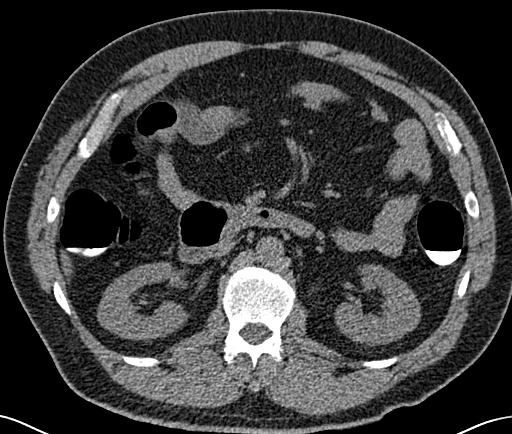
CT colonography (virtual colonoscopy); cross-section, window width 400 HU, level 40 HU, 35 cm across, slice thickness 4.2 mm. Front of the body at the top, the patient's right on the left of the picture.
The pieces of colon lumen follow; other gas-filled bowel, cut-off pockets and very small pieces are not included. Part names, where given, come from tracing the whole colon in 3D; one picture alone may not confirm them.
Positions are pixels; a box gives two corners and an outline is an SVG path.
Patient supine (face up): fluid settles along the posterior wall.
Height: about 10 cm above the iliac crests. 3 separate pieces of colon lumen.
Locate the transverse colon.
On the patient's right, x1=114 y1=143 x2=132 y2=159, 1.0 cm wide, no fluid.
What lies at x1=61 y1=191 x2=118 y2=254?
Ascending colon, 3.3 cm wide, 10% of it is fluid, tagged (360 HU), up to 7 mm deep, fluid at x1=66 y1=245 x2=104 y2=254.
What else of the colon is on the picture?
Descending colon, on the patient's left, x1=419 y1=202 x2=461 y2=264, 2.9 cm wide, fluid fills about 20%, tagged bright, near 1030 HU, up to 12 mm deep, fluid at x1=427 y1=248 x2=459 y2=264.
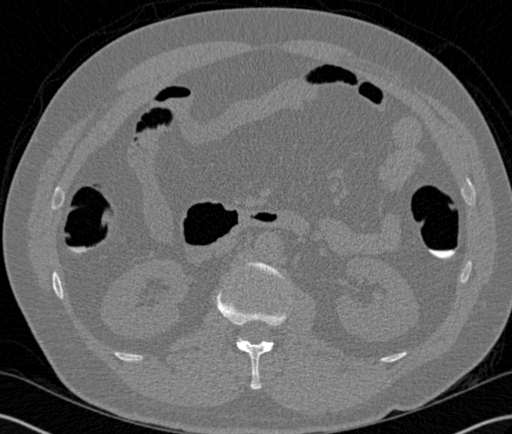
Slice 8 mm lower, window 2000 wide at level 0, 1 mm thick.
2 separate pieces of colon lumen.
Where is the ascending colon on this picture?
On the patient's right, x1=65 y1=187 x2=108 y2=252, 2.2 cm wide, 5% of it is fluid, contrast-tagged, about 370 HU, up to 6 mm deep, fluid at x1=69 y1=245 x2=88 y2=252.
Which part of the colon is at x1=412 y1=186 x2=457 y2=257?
Descending colon, 2.4 cm wide, 10% of it is fluid, tagged (940 HU), up to 7 mm deep, fluid at x1=429 y1=248 x2=454 y2=257.
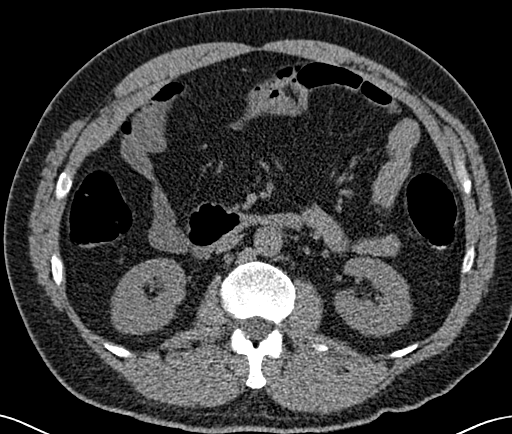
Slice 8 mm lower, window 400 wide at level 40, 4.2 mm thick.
The open lumen of the colon shows in 2 places.
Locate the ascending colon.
On the patient's right, x1=71 y1=173 x2=130 y2=240, 2.7 cm wide, no fluid.
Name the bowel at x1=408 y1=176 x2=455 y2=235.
Descending colon, 2.9 cm wide, filled with gas.